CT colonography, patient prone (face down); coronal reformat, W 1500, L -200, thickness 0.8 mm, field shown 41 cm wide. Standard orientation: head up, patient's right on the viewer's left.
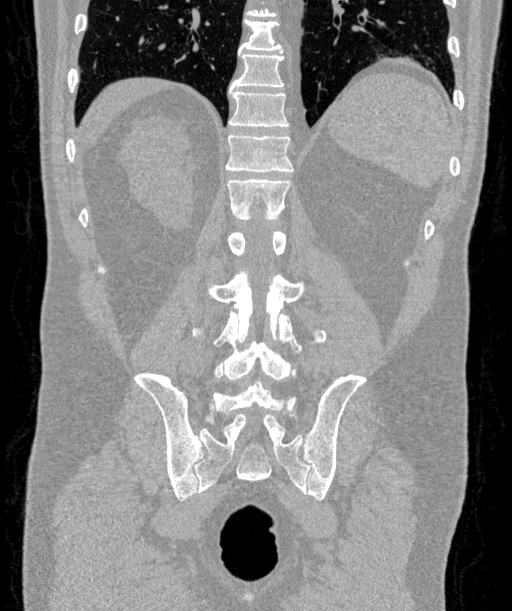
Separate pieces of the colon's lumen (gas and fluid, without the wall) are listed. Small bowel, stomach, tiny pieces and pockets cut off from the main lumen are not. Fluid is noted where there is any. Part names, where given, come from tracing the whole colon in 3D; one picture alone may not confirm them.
Positions are pixels; a box gives two corners and an outline is an SVG path.
Colon lumen: one piece.
Rectum, near the midline, at x1=220 y1=506 x2=276 y2=579: 4.3 cm wide.